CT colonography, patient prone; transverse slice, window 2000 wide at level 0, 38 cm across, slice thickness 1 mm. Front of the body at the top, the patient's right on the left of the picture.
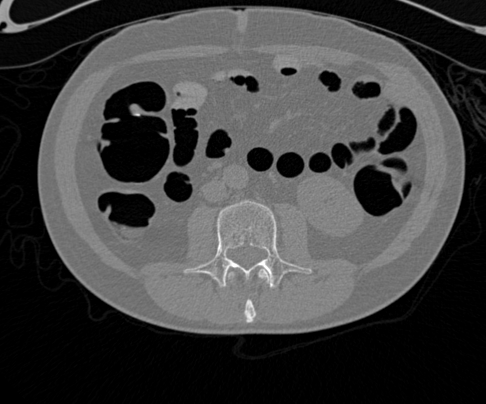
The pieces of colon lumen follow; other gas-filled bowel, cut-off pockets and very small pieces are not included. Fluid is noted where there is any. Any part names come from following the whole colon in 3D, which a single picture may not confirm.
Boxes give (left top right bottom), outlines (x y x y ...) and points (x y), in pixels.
Level: about 4 cm above the top of the iliac crests. Colon lumen: 4 pieces.
Colonic loop, on the patient's right, at (98 192 154 226): 2.5 cm wide. Colonic loop, on the patient's right, at (101 82 168 181): 4.4 cm wide. Colonic loop, on the patient's left, at (354 166 401 215): 2.9 cm wide. Colonic loop, on the patient's left, at (383 159 405 169): 0.6 cm wide.